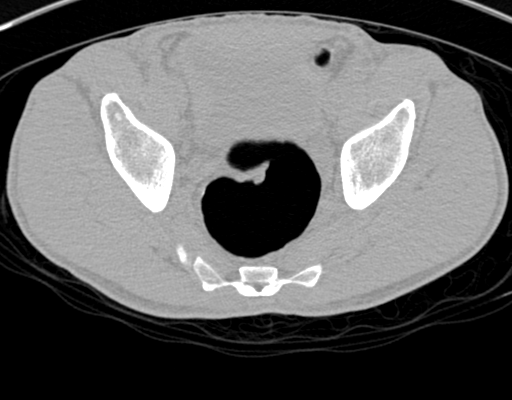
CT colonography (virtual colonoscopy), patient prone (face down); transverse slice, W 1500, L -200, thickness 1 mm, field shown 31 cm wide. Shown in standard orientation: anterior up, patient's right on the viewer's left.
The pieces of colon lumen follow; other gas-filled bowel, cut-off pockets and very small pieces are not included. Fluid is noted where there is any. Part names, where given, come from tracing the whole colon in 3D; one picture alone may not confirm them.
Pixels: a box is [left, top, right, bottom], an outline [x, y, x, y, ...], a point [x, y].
Height: about 10 cm below the iliac crests. One piece of colon lumen.
1. Rectosigmoid region, near the midline: [202, 143, 320, 256]; 4.4 cm wide.
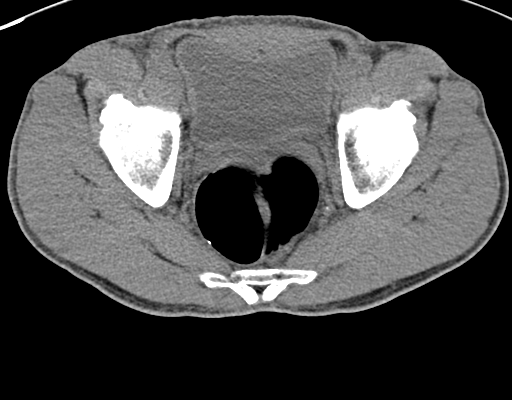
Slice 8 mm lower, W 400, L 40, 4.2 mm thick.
The open lumen of the colon shows in 2 places.
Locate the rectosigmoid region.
Near the midline, [197, 172, 260, 261], 3.5 cm wide; [268, 161, 316, 237], 2.7 cm wide.
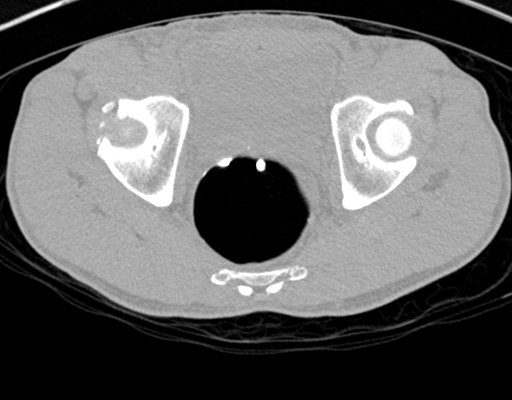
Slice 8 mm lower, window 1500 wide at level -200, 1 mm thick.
Colon lumen: one piece.
1. Rectum, near the midline: [194, 158, 307, 262]; 5.6 cm wide; a little fluid, tagged (1190 HU), up to 4 mm deep, fluid at [219, 160, 228, 166].